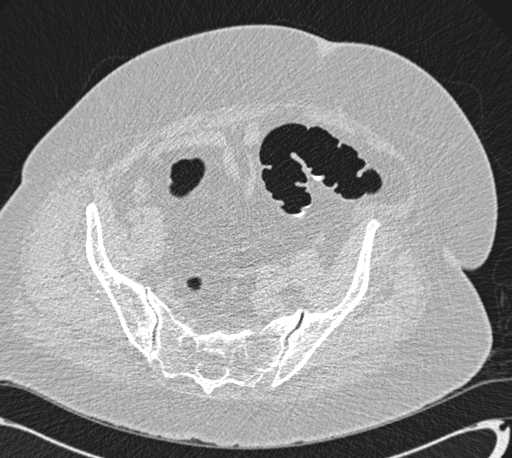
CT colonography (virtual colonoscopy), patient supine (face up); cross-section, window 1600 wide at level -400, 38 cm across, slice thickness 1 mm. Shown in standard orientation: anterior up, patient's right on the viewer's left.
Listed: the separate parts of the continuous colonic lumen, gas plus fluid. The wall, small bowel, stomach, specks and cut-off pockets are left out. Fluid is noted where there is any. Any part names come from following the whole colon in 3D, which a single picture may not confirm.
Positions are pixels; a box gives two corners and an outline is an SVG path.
Level: about 7 cm below the top of the iliac crests. 2 separate pieces of colon lumen.
| Part | Side | Place | Width | Content |
| --- | --- | --- | --- | --- |
| colon | on the patient's right | x1=171 y1=159 x2=203 y2=195 | 2.0 cm | gas |
| colon | on the patient's left | outline M287 124L301 125L307 131L318 127L338 141V149L342 144L351 147L364 162L355 176L360 178L372 170L380 179L379 187L357 197H344L335 191L337 181L327 185L323 173H312L313 168L291 151L290 158L301 166L306 179L293 184L305 188L310 202L298 212L286 211L282 207L285 202L274 198L266 188L263 170H270L272 165L262 163L260 151L268 134Z | 2.6 cm | gas, with bright residue at its wall |